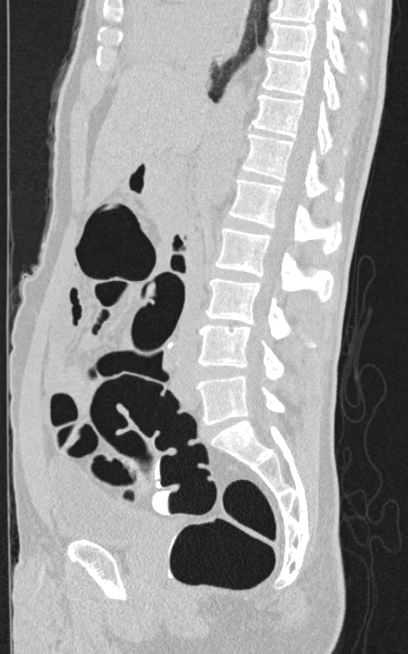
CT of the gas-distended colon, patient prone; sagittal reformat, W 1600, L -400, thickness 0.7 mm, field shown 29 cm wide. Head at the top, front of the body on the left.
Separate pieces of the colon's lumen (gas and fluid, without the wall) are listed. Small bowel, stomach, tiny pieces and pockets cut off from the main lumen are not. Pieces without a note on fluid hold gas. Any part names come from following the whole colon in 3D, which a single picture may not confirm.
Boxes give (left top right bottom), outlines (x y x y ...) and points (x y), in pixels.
The plane lies in the midline. 4 separate pieces of colon lumen.
1. Loop of colon: (76 205 155 280); 4.4 cm wide.
2. Loop of colon: outline (125 374 160 384 161 397 168 390 177 400 175 412 186 413 194 420 196 435 186 444 205 448 207 463 198 462 196 466 209 473 205 478 215 487 209 510 199 514 162 514 154 509 152 498 157 491 173 494 180 488 179 482 156 486 156 463 163 456 178 452 174 446 156 446 159 429 147 436 128 409 119 402 115 404 127 424 116 429 114 435 137 433 144 442 148 460 120 452 97 429 91 416 96 391 104 382); 2.6 cm wide; 5% of it is fluid, tagged bright, near 760 HU, up to 13 mm deep, fluid at (155 461 162 488) and (152 491 170 514).
3. Rectum: (170 519 274 588); 4.4 cm wide; gas-filled; some tagged residue lies along the wall.
4. Loop of colon: outline (240 480 251 482 266 499 275 525 273 539 240 522 226 511 223 501 225 491 232 482); 2.6 cm wide.